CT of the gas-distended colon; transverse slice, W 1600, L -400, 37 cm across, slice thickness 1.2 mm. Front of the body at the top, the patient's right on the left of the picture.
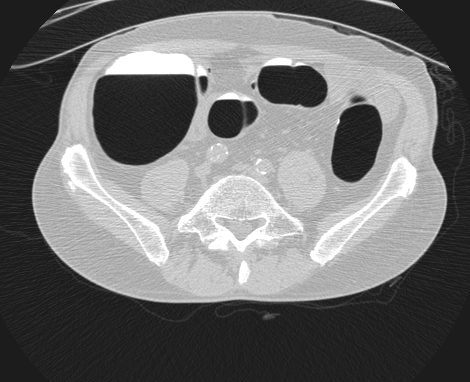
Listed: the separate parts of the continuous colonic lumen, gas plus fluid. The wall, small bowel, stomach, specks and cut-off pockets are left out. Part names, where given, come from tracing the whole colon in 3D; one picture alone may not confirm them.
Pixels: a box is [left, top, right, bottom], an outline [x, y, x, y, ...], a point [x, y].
Patient prone: fluid settles along the front wall.
Level: about 2 cm below the iliac crests. The open lumen of the colon shows in 4 places.
Colon, on the patient's right, at [93, 51, 206, 164]: 7.8 cm wide, 20% of it is fluid, tagged bright, near 710 HU, up to 21 mm deep, fluid at [102, 51, 206, 77]. Colon, near the midline, at [208, 93, 256, 137]: 2.6 cm wide, fluid fills about 10%, tagged (580 HU), up to 7 mm deep, fluid at [216, 93, 250, 101]. Colon, on the patient's left, at [258, 58, 326, 106]: 3.5 cm wide, fluid fills about 10%, tagged (640 HU), up to 9 mm deep, fluid at [263, 58, 304, 68]. Colon, on the patient's left, at [332, 105, 381, 181]: 3.4 cm wide, gas-filled, no fluid.